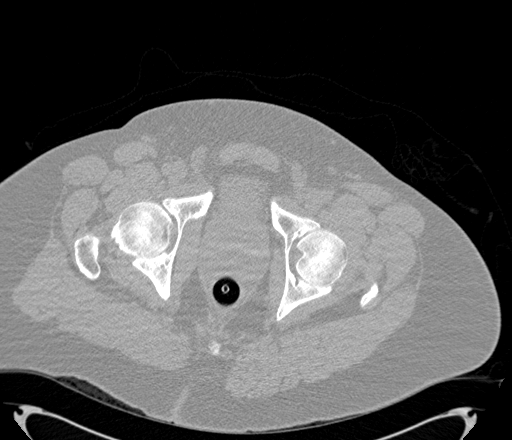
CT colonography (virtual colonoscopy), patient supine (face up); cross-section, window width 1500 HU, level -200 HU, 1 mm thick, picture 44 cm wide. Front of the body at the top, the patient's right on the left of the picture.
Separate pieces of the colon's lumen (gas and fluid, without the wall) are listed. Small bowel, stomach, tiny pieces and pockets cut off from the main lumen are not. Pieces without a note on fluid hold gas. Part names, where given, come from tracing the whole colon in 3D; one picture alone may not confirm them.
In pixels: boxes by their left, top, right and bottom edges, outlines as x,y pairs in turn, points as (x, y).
Level: about 14 cm below the iliac crests. The open lumen of the colon shows in one place.
1. Rectum: (l=213, t=279, r=238, b=303); 2.0 cm wide.